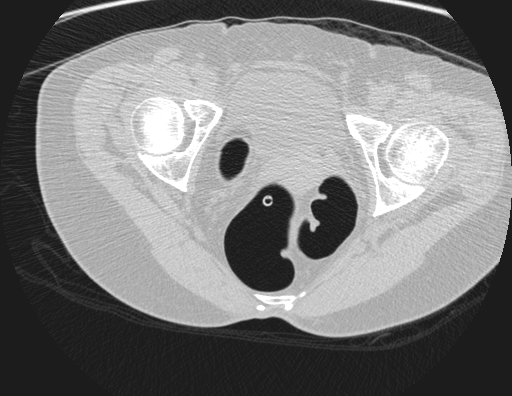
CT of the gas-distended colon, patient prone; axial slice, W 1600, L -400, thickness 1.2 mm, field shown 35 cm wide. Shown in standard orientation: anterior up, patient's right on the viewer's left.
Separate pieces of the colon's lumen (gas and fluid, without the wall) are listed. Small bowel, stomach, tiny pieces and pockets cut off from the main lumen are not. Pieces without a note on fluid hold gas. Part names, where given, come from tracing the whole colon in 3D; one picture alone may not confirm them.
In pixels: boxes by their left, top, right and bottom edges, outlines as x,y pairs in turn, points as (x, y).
Level: about 13 cm below the top of the iliac crests. 3 separate pieces of colon lumen.
Sigmoid colon, near the midline, at (l=220, t=140, r=247, b=177): 1.6 cm wide. Rectum, near the midline, at (l=225, t=185, r=293, b=290): 3.9 cm wide. Sigmoid colon, on the patient's left, at outline (332,177,342,180,354,196,354,225,331,253,313,258,299,245,300,230,305,222,313,233,320,225,311,205,316,200,325,200,328,197,319,188,326,179): 2.5 cm wide.